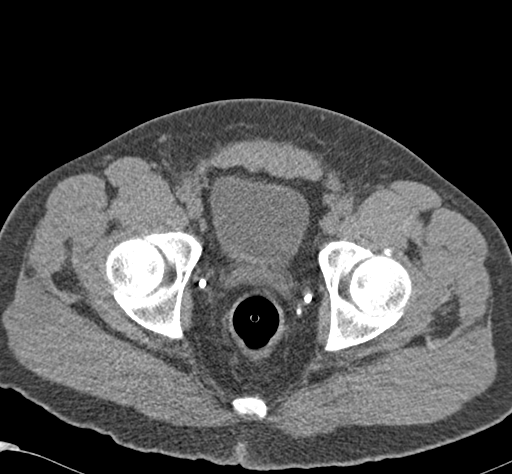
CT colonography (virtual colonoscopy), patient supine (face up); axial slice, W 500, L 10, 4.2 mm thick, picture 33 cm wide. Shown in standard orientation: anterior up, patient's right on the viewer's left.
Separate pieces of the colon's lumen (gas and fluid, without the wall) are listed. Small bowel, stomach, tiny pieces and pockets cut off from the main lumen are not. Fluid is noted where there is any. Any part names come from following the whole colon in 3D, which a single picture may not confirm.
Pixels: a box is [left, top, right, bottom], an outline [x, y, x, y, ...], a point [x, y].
The slice lies about 12 cm below the top of the iliac crests. Colon lumen: one piece.
1. Rectum, near the midline: [234, 299, 277, 346]; 2.7 cm wide.